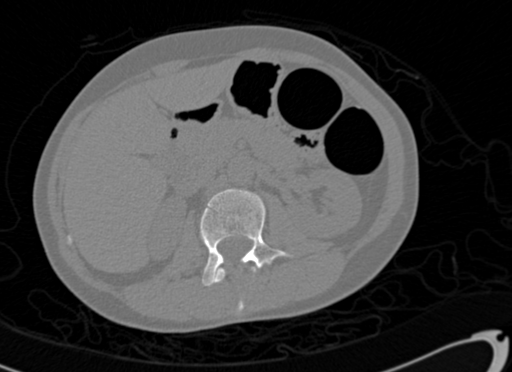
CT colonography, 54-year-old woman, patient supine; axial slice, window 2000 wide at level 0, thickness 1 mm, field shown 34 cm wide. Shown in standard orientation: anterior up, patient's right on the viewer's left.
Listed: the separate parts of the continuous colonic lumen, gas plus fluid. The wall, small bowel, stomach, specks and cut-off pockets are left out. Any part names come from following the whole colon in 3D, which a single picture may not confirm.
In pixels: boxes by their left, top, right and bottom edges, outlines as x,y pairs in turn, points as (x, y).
The slice lies about 7 cm above the top of the iliac crests. Colon lumen: 2 pieces.
1. Transverse colon, on the patient's left: (l=278, t=69, r=341, b=128); 3.9 cm wide; no fluid.
2. Descending colon, on the patient's left: (l=325, t=107, r=382, b=173); 3.7 cm wide; gas-filled, no fluid.